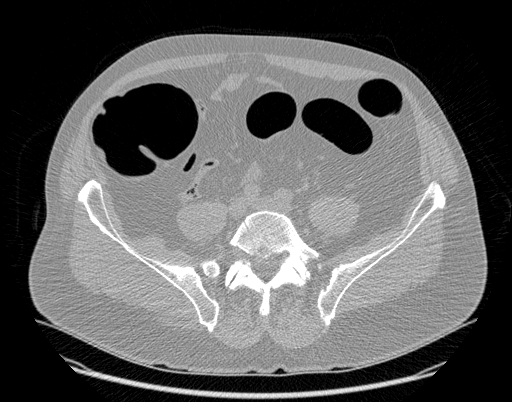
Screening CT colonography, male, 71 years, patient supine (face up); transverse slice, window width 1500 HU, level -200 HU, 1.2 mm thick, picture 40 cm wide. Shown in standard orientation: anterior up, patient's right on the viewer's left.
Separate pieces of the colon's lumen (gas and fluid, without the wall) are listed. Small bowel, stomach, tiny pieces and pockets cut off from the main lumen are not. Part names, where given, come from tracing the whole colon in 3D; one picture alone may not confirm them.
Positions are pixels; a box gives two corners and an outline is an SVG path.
The slice lies about 4 cm below the top of the iliac crests. Colon lumen: 4 pieces.
Cecum, on the patient's right, at x1=93 y1=84 x2=197 y2=175: 5.1 cm wide, filled with gas. Sigmoid colon, near the midline, at x1=247 y1=92 x2=295 y2=137: 3.0 cm wide, no fluid. Sigmoid colon, on the patient's left, at outline M318 99H332L354 111L371 132L370 144L361 152L349 153L323 136L322 132L318 133L308 127L303 120L302 112L308 103Z: 2.9 cm wide, gas only. Junction of the sigmoid and descending colon, on the patient's left, at x1=358 y1=79 x2=401 y2=116: 2.8 cm wide, gas-filled, no fluid.